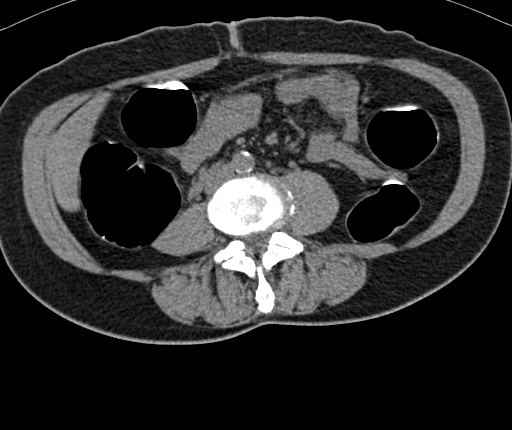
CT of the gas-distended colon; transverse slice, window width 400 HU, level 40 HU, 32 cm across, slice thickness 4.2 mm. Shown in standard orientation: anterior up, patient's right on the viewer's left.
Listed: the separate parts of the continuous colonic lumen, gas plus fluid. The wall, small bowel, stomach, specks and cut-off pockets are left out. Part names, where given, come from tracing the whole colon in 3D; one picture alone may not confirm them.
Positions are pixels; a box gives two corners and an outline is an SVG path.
Patient prone (lying on the front): fluid settles along the front wall.
Height: about 2 cm above the top of the iliac crests. 4 separate pieces of colon lumen.
1. Ascending colon, on the patient's right: x1=83 y1=144 x2=179 y2=246; 4.2 cm wide; no fluid.
2. Transverse colon near the right colic (hepatic) flexure, on the patient's right: x1=123 y1=82 x2=194 y2=145; 3.8 cm wide; fluid fills about 10%, tagged bright, near 550 HU, up to 6 mm deep, fluid at x1=145 y1=82 x2=186 y2=91.
3. Descending colon, on the patient's left: outline M386 186L403 187L416 201V208L405 220L392 226L386 234L370 240L356 238L348 225L351 214L363 202L378 195Z; 2.5 cm wide; gas, with bright residue at its wall.
4. Transverse colon, on the patient's left: x1=369 y1=106 x2=434 y2=166; 3.7 cm wide; fluid fills about 5%, contrast-tagged, about 320 HU, up to 5 mm deep, fluid at x1=384 y1=106 x2=416 y2=113.